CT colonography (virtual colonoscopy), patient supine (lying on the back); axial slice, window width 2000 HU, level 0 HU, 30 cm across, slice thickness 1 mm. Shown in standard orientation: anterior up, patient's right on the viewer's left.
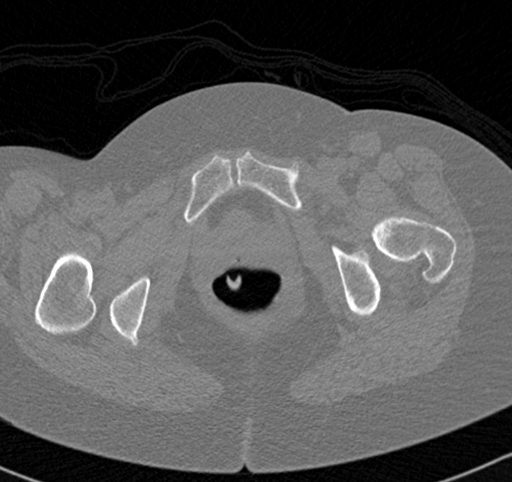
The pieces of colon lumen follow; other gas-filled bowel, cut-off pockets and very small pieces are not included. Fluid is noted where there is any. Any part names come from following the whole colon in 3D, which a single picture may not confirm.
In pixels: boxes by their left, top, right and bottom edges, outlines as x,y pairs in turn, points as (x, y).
Height: about 16 cm below the top of the iliac crests. One piece of colon lumen.
Rectum, near the midline, at (l=213, t=270, r=279, b=310): 2.0 cm wide.